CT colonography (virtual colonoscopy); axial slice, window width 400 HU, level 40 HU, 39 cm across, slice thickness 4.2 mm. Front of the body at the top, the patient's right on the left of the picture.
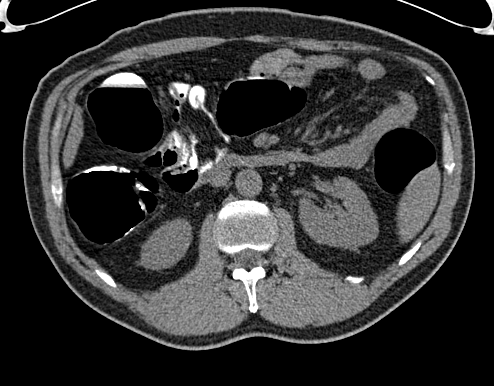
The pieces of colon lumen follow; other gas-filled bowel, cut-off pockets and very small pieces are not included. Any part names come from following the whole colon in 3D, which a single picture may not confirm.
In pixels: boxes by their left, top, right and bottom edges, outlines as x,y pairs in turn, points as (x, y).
Patient prone (lying on the front): fluid settles along the front wall.
Height: about 10 cm above the top of the iliac crests. Colon lumen: 7 pieces.
| Part | Side | Place | Width | Content |
| --- | --- | --- | --- | --- |
| ascending colon | on the patient's right | (l=71, t=167, r=143, b=242) | 4.8 cm | a little fluid, contrast-tagged, about 670 HU, up to 4 mm deep, fluid at (l=91, t=167, r=112, b=171) |
| transverse colon | on the patient's right | (l=88, t=73, r=161, b=150) | 4.6 cm | about 15% fluid, tagged bright, near 540 HU, up to 13 mm deep, fluid at (l=101, t=73, r=144, b=89) |
| ascending colon | on the patient's right | (l=142, t=176, r=153, b=189) | 0.6 cm | gas only |
| ascending colon | on the patient's right | (l=143, t=192, r=154, b=209) | 0.7 cm | gas, with bright residue at its wall |
| transverse colon | near the midline | (l=218, t=76, r=287, b=134) | 4.1 cm | under 5% fluid, near 130 HU, up to 5 mm deep, fluid at (l=238, t=76, r=262, b=81) |
| transverse colon | on the patient's left | (l=289, t=88, r=304, b=113) | 1.1 cm | gas-filled, no fluid |
| descending colon | on the patient's left | (l=376, t=131, r=433, b=191) | 3.6 cm | no fluid |